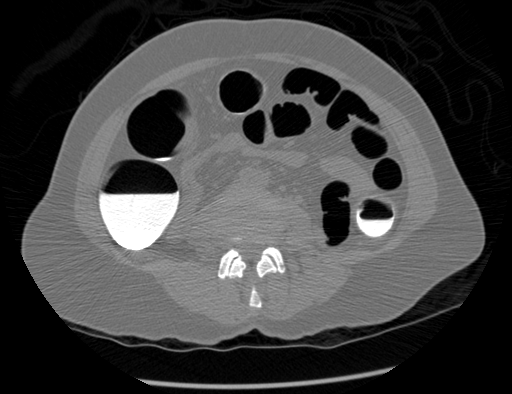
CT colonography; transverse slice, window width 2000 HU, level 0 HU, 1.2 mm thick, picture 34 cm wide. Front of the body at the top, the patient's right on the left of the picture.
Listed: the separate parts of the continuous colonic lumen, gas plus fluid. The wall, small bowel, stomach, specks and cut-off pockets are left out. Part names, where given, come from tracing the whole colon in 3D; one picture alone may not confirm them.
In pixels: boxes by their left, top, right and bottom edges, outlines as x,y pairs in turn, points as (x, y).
Patient supine (face up): fluid settles along the posterior wall.
Level: about 4 cm above the iliac crests. Colon lumen: 4 pieces.
1. Ascending colon, on the patient's right: (l=101, t=160, r=178, b=250); 4.9 cm wide; fluid fills about 65%, tagged bright, near 1100 HU, up to 41 mm deep, fluid at (l=101, t=190, r=178, b=250).
2. Transverse colon, on the patient's right: (l=128, t=90, r=184, b=160); 3.5 cm wide; almost all gas.
3. Transverse colon, near the midline: (l=220, t=71, r=259, b=111); 2.5 cm wide; gas only.
4. Descending colon, on the patient's left: (l=358, t=200, r=393, b=237); 2.1 cm wide; fluid fills about 60%, tagged bright, near 1170 HU, up to 15 mm deep, fluid at (l=358, t=216, r=393, b=237).